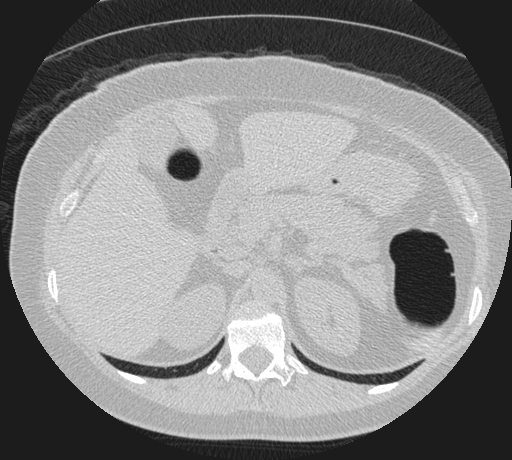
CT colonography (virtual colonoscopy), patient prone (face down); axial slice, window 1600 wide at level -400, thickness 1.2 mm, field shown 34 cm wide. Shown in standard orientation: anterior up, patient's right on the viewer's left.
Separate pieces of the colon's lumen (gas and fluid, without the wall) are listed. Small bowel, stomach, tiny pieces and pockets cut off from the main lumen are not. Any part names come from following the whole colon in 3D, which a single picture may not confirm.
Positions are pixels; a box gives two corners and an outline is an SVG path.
Level: about 13 cm above the iliac crests. Colon lumen: 2 pieces.
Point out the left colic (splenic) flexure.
On the patient's left, x1=390 y1=230 x2=454 y2=325, 3.9 cm wide, gas only.
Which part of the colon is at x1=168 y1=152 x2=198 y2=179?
Right colic (hepatic) flexure, 1.7 cm wide, gas-filled, no fluid.